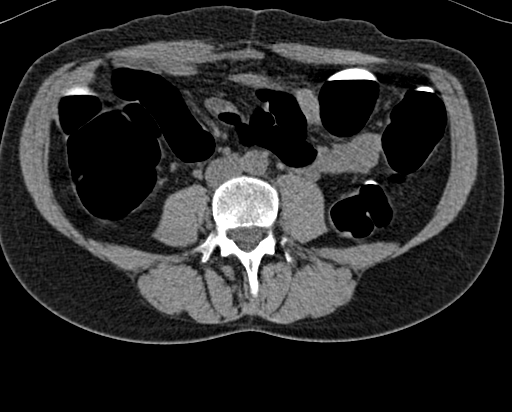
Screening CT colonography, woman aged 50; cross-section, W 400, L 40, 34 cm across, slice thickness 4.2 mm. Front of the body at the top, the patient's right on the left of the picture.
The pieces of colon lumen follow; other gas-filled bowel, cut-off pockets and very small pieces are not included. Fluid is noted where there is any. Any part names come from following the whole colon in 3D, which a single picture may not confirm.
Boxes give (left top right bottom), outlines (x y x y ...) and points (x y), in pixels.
Patient prone (face down): fluid settles along the front wall.
The slice lies about 2 cm above the top of the iliac crests. Colon lumen: 6 pieces.
| Part | Side | Place | Width | Content |
| --- | --- | --- | --- | --- |
| cecum-ascending junction | on the patient's right | (61 91 98 130) | 2.0 cm | about 10% fluid, tagged (290 HU), up to 5 mm deep, fluid at (67 91 90 97) |
| ascending colon near the cecum | on the patient's right | (68 113 158 215) | 3.9 cm | gas |
| cecum-ascending junction | on the patient's right | outline (131 105 137 105 146 112 156 126 158 133 154 133 131 117 130 114 126 111 126 109) | 0.9 cm | gas |
| transverse colon | on the patient's left | (321 70 375 134) | 3.4 cm | 15% of it is fluid, tagged (930 HU), up to 8 mm deep, fluid at (330 70 372 81) |
| descending colon | on the patient's left | outline (370 185 379 188 388 207 389 217 385 222 378 224 371 211 368 208 365 209 363 216 372 227 366 234 357 236 351 228 341 228 337 225 332 216 332 210 340 202 362 197 362 189) | 1.9 cm | gas |
| transverse colon | on the patient's left | (383 92 445 172) | 3.3 cm | gas, with bright residue at its wall |